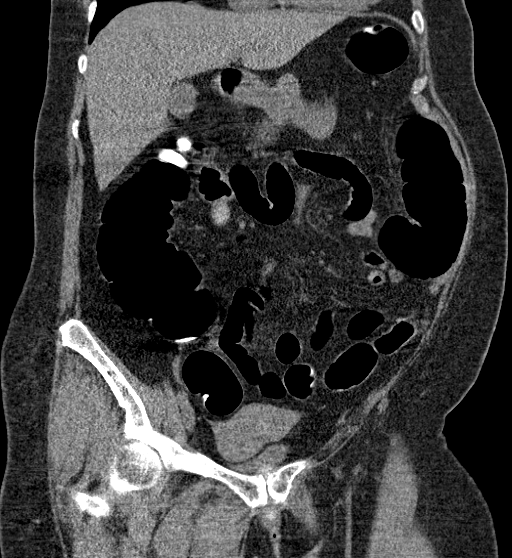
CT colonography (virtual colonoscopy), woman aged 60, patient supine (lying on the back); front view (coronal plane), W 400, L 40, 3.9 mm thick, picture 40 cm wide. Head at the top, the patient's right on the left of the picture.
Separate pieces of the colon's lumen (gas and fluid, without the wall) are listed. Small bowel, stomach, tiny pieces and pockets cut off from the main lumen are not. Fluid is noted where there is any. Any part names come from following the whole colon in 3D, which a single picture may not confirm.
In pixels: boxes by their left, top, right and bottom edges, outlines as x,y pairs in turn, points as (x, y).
Colon lumen: 6 pieces.
Ascending colon near the cecum, on the patient's right, at outline (165,149,186,162,179,170,186,178,186,189,178,198,162,192,170,203,166,212,170,222,164,229,163,242,184,254,199,278,179,298,203,290,211,305,209,327,193,338,172,339,160,329,155,318,127,309,113,293,115,281,108,279,98,257,100,233,108,223,103,220,107,206): 5.6 cm wide, a little fluid, contrast-tagged, about 960 HU, fluid at (l=153, t=149, r=186, b=170). Sigmoid colon, on the patient's right, at outline (200,351,210,353,221,360,240,387,240,399,228,412,210,410,206,404,210,393,203,390,192,391,183,376,187,359): 3.0 cm wide. Sigmoid colon, on the patient's left, at (l=285, t=367, r=309, b=396): 1.7 cm wide. Sigmoid colon near the descending colon, on the patient's left, at outline (361,345,368,346,375,356,373,365,366,375,357,383,347,386,340,387,328,384,327,376,338,359,353,347): 2.5 cm wide. Left colic (splenic) flexure running into the transverse colon, on the patient's left, at (l=350, t=29, r=406, b=72): 2.7 cm wide, gas, with bright residue at its wall. Transverse colon, on the patient's left, at (l=381, t=120, r=465, b=276): 4.4 cm wide.